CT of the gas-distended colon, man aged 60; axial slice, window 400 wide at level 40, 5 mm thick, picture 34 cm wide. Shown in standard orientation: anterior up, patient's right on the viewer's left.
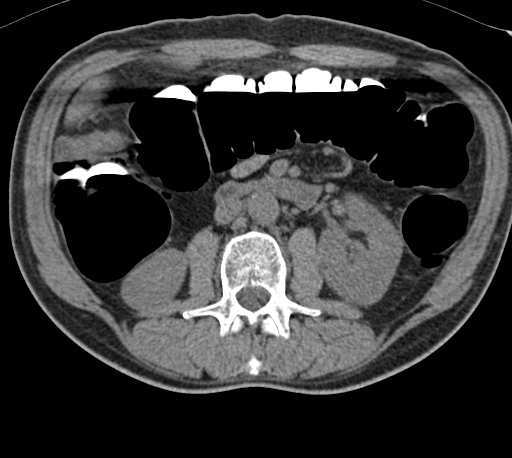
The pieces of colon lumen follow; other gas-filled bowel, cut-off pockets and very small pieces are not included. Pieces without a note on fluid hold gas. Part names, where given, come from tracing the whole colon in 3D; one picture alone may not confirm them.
Positions are pixels; a box gives two corners and an outline is an SVG path.
Patient prone (face down): fluid settles along the anterior wall.
The slice lies about 7 cm above the iliac crests. 5 separate pieces of colon lumen.
Ascending colon, on the patient's right, at outline M103 163L116 164L126 172L122 180L138 184L158 197L166 208L169 223L163 239L124 272L96 279L79 266L64 223L57 215L60 203L56 198L75 190V204L79 205L115 184L114 180L90 181L87 177L90 168Z: 5.2 cm wide, 5% of it is fluid, tagged bright, near 870 HU, up to 11 mm deep, fluid at x1=87 y1=163 x2=126 y2=179. Ascending colon near the right colic (hepatic) flexure, on the patient's right, at x1=61 y1=171 x2=79 y2=185: 0.6 cm wide, about 90% fluid, contrast-tagged, about 710 HU, up to 7 mm deep, fluid at x1=62 y1=171 x2=79 y2=181. Transverse colon, on the patient's right, at x1=131 y1=86 x2=206 y2=188: 3.5 cm wide, about 10% fluid, tagged bright, near 770 HU, up to 11 mm deep, fluid at x1=154 y1=86 x2=193 y2=101. Transverse colon, on the patient's left, at outline M310 69L402 92L394 112L414 103L418 112L410 122L424 130L432 111L463 108L471 122L462 146L463 175L453 183L400 184L372 169L378 147L369 157H358L331 136L303 139L296 126L289 146L272 140L273 150L260 152L252 137L249 154L238 155L230 144L233 161L215 168L200 116L204 90L223 76L262 82L271 73L294 78Z: 4.3 cm wide, 15% of it is fluid, tagged (720 HU), up to 18 mm deep, fluid at x1=204 y1=69 x2=382 y2=96. Descending colon, on the patient's left, at x1=403 y1=197 x2=455 y2=251: 3.3 cm wide.